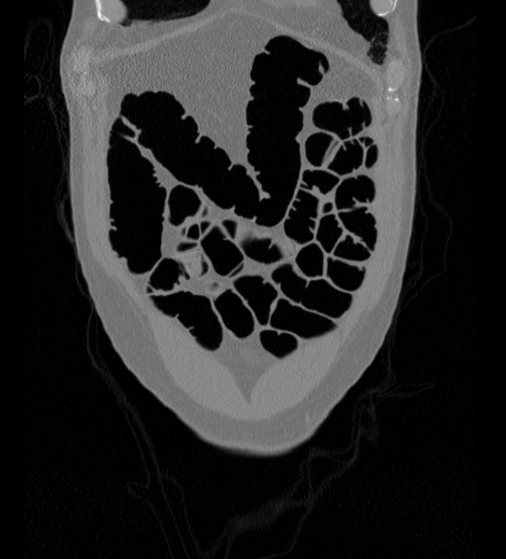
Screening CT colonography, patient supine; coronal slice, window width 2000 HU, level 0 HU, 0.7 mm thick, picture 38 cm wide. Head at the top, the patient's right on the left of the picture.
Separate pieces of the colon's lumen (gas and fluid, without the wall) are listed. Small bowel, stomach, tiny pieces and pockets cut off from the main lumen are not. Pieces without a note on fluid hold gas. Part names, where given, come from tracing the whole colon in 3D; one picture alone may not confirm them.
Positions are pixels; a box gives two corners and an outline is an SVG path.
Colon lumen: 2 pieces.
| Part | Side | Place | Width |
| --- | --- | --- | --- |
| transverse colon | on the patient's right | x1=107 y1=118 x2=165 y2=273 | 3.7 cm |
| transverse colon | across the midline | outline M283 36L322 54L327 69L319 60L317 83L295 80L309 89L297 108L302 114L294 137L298 175L283 217L265 225L254 214L235 212L234 204L219 206L201 185L176 178L139 142L143 129L121 113V106L130 94H169L183 109L180 119L190 116L195 123L194 142L211 140L213 149L228 157L226 168L242 166L258 200L269 199L257 178L261 172L248 161L253 126L247 123V107L254 99L255 57L269 55L266 45Z | 3.6 cm |